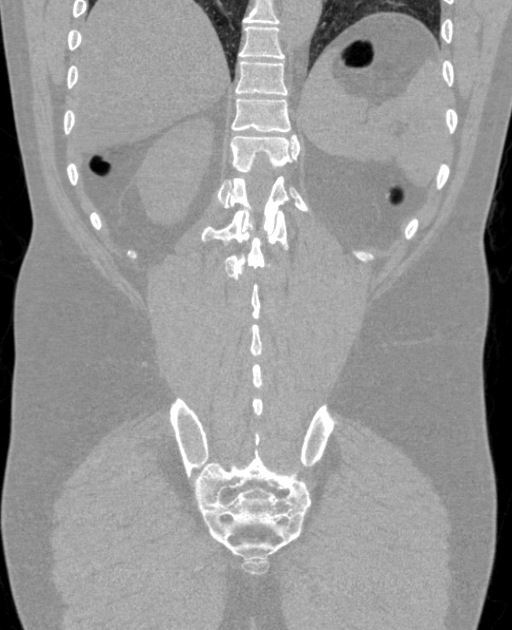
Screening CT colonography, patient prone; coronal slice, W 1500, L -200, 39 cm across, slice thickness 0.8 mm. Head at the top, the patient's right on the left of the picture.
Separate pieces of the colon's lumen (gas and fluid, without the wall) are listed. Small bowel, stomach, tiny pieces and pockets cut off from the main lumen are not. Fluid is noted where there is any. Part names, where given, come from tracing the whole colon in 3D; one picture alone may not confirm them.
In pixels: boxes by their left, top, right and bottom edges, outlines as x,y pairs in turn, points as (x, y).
Colon lumen: one piece.
1. Colonic loop, on the patient's right: (l=91, t=157, r=108, b=173); 0.9 cm wide.